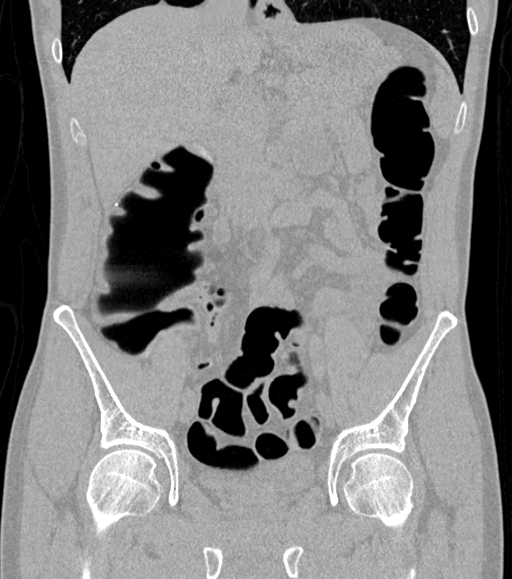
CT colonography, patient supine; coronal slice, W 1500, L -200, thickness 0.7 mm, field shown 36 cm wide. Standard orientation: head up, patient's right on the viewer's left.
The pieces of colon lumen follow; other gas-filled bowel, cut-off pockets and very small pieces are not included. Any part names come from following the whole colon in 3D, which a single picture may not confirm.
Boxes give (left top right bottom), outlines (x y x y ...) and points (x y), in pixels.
8 separate pieces of colon lumen.
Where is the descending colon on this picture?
Descending colon running into the left colic (splenic) flexure, on the patient's left, (371 67 433 190), 3.6 cm wide, filled with gas; on the patient's left, (379 195 422 274), 2.4 cm wide, gas-filled, no fluid.
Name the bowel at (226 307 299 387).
Sigmoid colon, 2.2 cm wide, no fluid.
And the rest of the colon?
Stretch from the ascending colon to the cecum, on the patient's right, outline (179 148 212 167 203 190 204 199 195 207 202 215 199 220 190 216 187 228 190 233 201 235 184 249 188 256 198 258 191 270 193 278 173 292 187 304 181 308 190 312 189 319 158 330 149 357 134 361 129 357 129 349 111 343 93 315 94 293 99 285 96 273 103 258 101 230 109 210 130 196 129 190 137 186 147 171 158 171 152 164 165 165 164 157), 5.9 cm wide, under 5% fluid, not tagged, about 50 HU, fluid at (128 338 153 361).
Sigmoid colon, near the midline, outline (299 373 302 375 304 381 302 385 296 388 296 397 289 398 286 403 286 405 294 411 293 413 284 418 279 408 271 402 269 389 271 383 276 378 281 377 282 375 294 375), 1.7 cm wide, no fluid.
Sigmoid colon, on the patient's left, (296 421 314 447), 1.2 cm wide, filled with gas.
Junction of the sigmoid and descending colon, on the patient's left, (380 283 417 323), 2.0 cm wide, filled with gas.
Junction of the sigmoid and descending colon, on the patient's left, (381 325 398 344), 1.0 cm wide, gas-filled, no fluid.